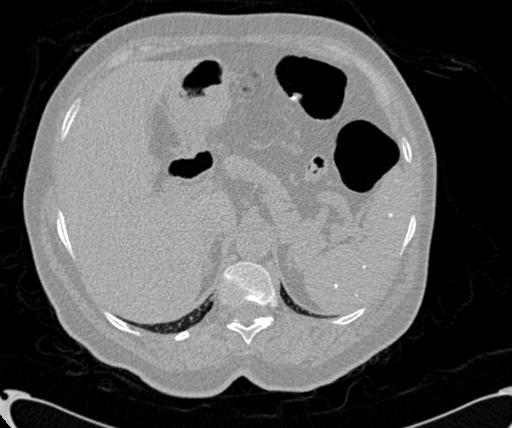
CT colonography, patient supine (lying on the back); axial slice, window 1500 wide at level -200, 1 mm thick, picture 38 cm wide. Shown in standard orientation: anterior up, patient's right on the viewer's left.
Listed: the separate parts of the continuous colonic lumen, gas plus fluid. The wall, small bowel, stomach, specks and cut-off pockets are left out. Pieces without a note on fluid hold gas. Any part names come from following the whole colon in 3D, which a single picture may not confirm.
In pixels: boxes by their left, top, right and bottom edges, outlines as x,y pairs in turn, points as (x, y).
Height: about 13 cm above the top of the iliac crests. 2 separate pieces of colon lumen.
Transverse colon, on the patient's left, at (l=276, t=56, r=345, b=118): 3.2 cm wide. Descending colon near the left colic (splenic) flexure, on the patient's left, at (l=334, t=120, r=398, b=191): 4.2 cm wide.